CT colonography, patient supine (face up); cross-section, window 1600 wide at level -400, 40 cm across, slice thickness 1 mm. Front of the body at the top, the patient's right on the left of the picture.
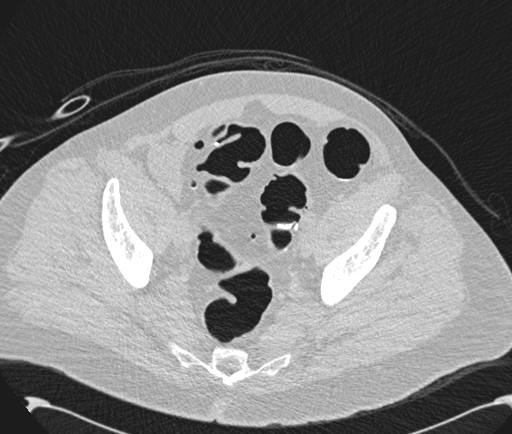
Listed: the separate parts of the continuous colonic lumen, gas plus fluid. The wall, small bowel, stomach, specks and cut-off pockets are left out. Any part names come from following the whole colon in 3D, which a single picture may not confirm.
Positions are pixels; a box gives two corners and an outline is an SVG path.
Level: about 11 cm below the iliac crests. 8 separate pieces of colon lumen.
1. Sigmoid colon, on the patient's right: outline M230 125L254 128L264 139L263 151L258 158L250 161L241 159L236 161L237 167L248 168V173L237 181L222 174L211 173L206 169H197L214 150L241 137L242 134L236 132L218 141L226 136Z; 2.1 cm wide; gas only.
2. Sigmoid colon, on the patient's right: outline M202 233H209L211 235L212 243L217 244L228 253L233 263L230 268L223 270L209 268L200 261L198 257L199 246L201 243L199 235Z; 1.9 cm wide; gas only.
3. Rectosigmoid region, near the midline: outline M254 269L267 275L266 285L271 291V297L250 330L222 341L209 331L206 309L219 300H226L234 305L237 302L236 296L220 285V282Z; 2.7 cm wide; gas-filled, no fluid.
4. Sigmoid colon, on the patient's right: x1=206 y1=181 x2=226 y2=192; 0.9 cm wide; gas-filled, no fluid.
5. Sigmoid colon, near the midline: x1=261 y1=175 x2=305 y2=222; 2.3 cm wide; gas-filled; some tagged residue lies along the wall.
6. Sigmoid colon, near the midline: x1=271 y1=122 x2=309 y2=165; 2.6 cm wide; gas-filled, no fluid.
7. Sigmoid colon, near the midline: x1=272 y1=231 x2=290 y2=246; 1.2 cm wide; gas-filled; some tagged residue lies along the wall.
8. Sigmoid colon, on the patient's left: x1=323 y1=128 x2=369 y2=177; 3.0 cm wide; gas-filled, no fluid.